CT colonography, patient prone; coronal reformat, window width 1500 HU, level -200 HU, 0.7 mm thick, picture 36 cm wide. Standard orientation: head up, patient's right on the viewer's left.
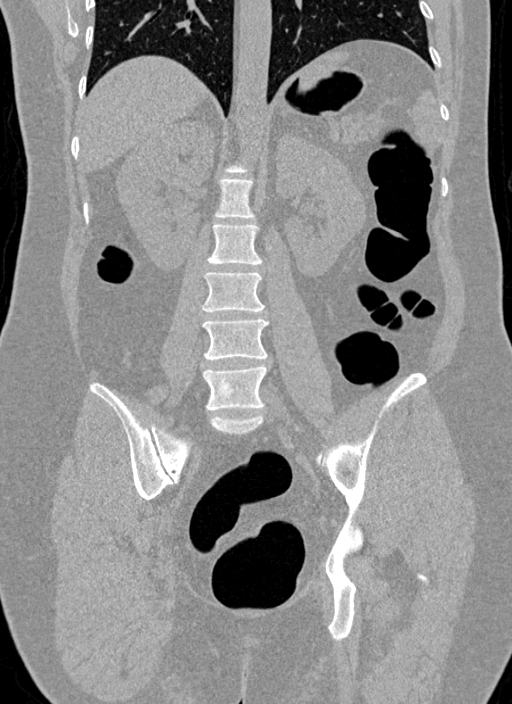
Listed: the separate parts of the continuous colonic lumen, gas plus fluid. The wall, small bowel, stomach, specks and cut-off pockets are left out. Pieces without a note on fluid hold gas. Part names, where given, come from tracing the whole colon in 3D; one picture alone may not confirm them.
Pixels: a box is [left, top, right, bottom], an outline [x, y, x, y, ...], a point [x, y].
Colon lumen: 5 pieces.
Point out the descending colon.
On the patient's left, [336, 332, 398, 385], 3.4 cm wide; on the patient's left, [366, 132, 432, 281], 3.8 cm wide.
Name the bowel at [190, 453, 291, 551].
Sigmoid colon near the rectum, 3.1 cm wide.
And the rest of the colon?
Upper cecum or lowest ascending colon, on the patient's right, [98, 246, 132, 282], 2.0 cm wide.
Rectum, near the midline, [212, 521, 304, 607], 4.8 cm wide.